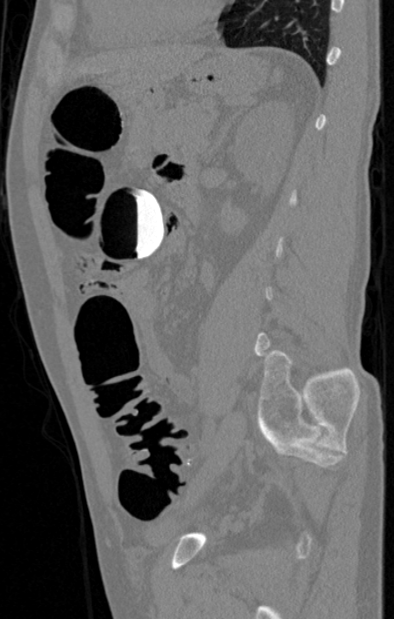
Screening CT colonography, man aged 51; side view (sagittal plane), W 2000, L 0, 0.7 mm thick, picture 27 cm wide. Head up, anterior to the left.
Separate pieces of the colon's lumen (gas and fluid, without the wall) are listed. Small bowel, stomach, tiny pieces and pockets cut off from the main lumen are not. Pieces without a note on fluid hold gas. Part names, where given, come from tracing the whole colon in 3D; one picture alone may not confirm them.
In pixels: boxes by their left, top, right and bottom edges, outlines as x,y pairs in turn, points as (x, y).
Position: supine (lying on the back), as the fluid layers on the posterior side.
The plane lies 5 cm left of the midline. 5 separate pieces of colon lumen.
1. Transverse colon: (l=45, t=149, r=103, b=236); 3.0 cm wide.
2. Transverse colon: (l=52, t=87, r=120, b=151); 4.0 cm wide.
3. Sigmoid colon: outline (96,296,113,298,130,319,154,323,152,329,132,332,137,367,99,384,140,377,132,389,141,391,139,394,109,416,101,416,97,410,100,404,95,399,99,395,92,389,95,385,85,381,75,338,82,305); 3.9 cm wide; 5% of it is fluid, untagged (30 HU), up to 17 mm deep, fluid at (l=130, t=319, r=154, b=331).
4. Transverse colon: (l=100, t=188, r=163, b=259); 4.2 cm wide; 45% of it is fluid, tagged bright, near 1020 HU, up to 21 mm deep, fluid at (l=133, t=188, r=163, b=259).
5. Sigmoid colon: outline (144,399,159,409,140,431,166,419,170,433,186,432,157,442,174,449,180,463,171,462,168,468,184,483,176,492,166,491,169,503,150,519,132,515,119,498,123,471,156,478,150,464,140,463,151,455,149,449,130,445,143,436,117,431,129,421,117,420,137,416,135,406); 2.8 cm wide.